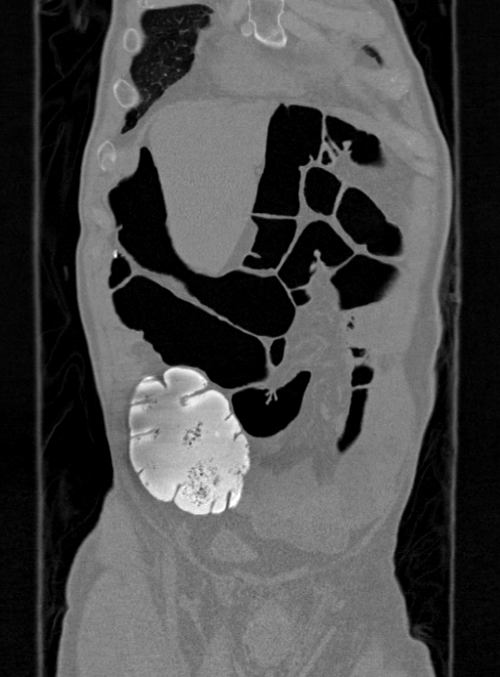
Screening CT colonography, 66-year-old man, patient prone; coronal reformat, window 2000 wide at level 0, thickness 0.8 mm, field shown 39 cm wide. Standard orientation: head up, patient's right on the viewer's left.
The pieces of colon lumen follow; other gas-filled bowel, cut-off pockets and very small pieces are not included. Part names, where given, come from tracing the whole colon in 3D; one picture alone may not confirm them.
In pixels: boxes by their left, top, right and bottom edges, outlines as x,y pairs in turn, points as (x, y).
4 separate pieces of colon lumen.
1. Loop of colon, across the midline: outline (142,147,149,152,157,173,164,225,177,257,189,270,209,278,220,278,236,270,260,278,275,277,294,308,285,332,262,335,234,324,190,293,183,281,171,273,143,266,121,244,119,231,123,225,117,224,109,195,135,173); 4.3 cm wide; filled with gas.
2. Loop of colon, on the patient's right: outline (119,254,119,256,127,262,130,271,128,275,119,283,113,287,110,287,109,278,112,273,112,262,114,259,118,257); 1.4 cm wide; gas-filled, no fluid.
3. Loop of colon, on the patient's right: outline (138,276,255,337,264,349,265,376,239,386,223,387,197,366,166,363,144,337,144,331,127,326,116,310,113,294); 4.7 cm wide; gas-filled, no fluid.
4. Loop of colon, on the patient's right: (l=130, t=368, r=249, b=514); 8.2 cm wide; fluid-filled, almost no gas, tagged bright, near 520 HU.